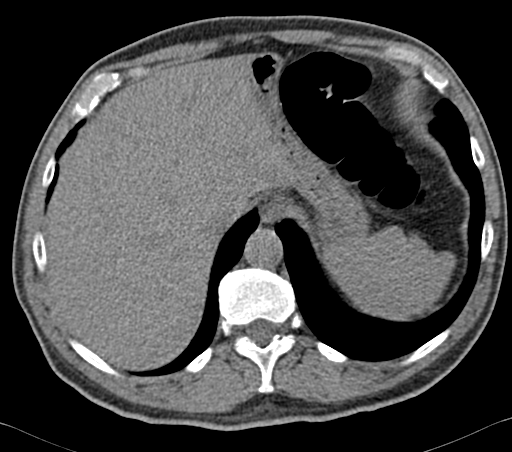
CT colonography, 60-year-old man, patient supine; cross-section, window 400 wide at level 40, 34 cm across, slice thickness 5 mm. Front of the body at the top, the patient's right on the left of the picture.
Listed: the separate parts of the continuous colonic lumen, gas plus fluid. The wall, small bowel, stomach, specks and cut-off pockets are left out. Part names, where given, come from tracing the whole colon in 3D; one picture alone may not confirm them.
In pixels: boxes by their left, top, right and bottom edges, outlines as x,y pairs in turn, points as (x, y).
The slice lies about 16 cm above the iliac crests. 3 separate pieces of colon lumen.
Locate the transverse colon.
On the patient's left, (l=281, t=53, r=372, b=160), 3.4 cm wide, filled with gas.
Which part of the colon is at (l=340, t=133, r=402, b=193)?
Splenic flexure, 2.2 cm wide, gas only.
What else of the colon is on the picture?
Splenic flexure, on the patient's left, outline (406,169,410,172,416,181,416,188,413,196,410,200,403,204,392,204,386,201,382,197,382,193), 1.6 cm wide, no fluid.